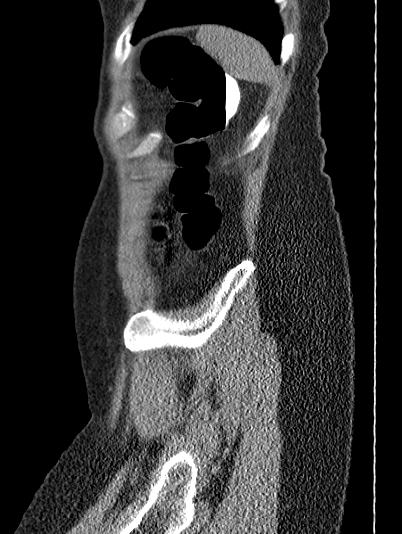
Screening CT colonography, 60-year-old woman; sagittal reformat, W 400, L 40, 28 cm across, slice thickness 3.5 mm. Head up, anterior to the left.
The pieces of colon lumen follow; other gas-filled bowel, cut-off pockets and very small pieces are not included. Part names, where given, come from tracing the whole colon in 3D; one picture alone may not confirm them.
Pixels: a box is [left, top, right, bottom], an outline [x, y, x, y, ...], a point [x, y].
The fluid lies against the back wall of the bowel, so the patient is supine.
The plane lies 11 cm left of the midline. Colon lumen: 2 pieces.
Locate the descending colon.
Descending colon running into the left colic (splenic) flexure, outline [165, 39, 180, 39, 198, 48, 236, 83, 237, 105, 221, 129, 200, 136, 191, 134, 181, 140, 175, 140, 168, 132, 168, 116, 177, 105, 199, 108, 204, 98, 178, 98, 170, 88, 175, 74, 165, 83, 157, 84, 145, 72, 145, 51], 2.9 cm wide, 10% of it is fluid, tagged (790 HU), up to 11 mm deep, fluid at [224, 74, 238, 122]; outline [182, 146, 201, 146, 204, 149, 205, 158, 200, 168, 205, 176, 205, 189, 200, 193, 212, 200, 212, 207, 217, 212, 214, 227, 198, 245, 190, 244, 185, 237, 183, 219, 191, 212, 177, 209, 175, 197, 178, 195, 171, 189, 177, 172, 192, 166, 179, 162, 177, 149], 2.1 cm wide, gas only.